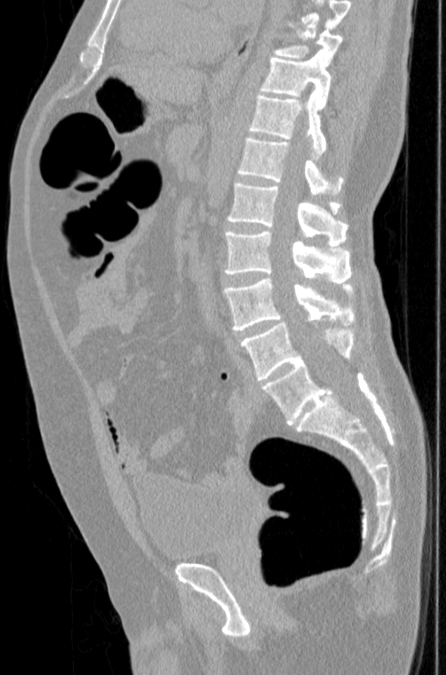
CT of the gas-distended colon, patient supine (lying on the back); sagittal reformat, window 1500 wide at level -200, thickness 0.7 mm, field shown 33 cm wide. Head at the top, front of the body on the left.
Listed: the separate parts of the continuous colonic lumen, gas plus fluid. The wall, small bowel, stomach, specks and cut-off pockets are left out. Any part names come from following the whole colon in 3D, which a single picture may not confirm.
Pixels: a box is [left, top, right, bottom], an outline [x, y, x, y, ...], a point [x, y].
The plane lies in the midline. 4 separate pieces of colon lumen.
1. Transverse colon: [40, 113, 120, 187]; 4.2 cm wide; no fluid.
2. Sigmoid colon: outline [135, 161, 150, 161, 157, 168, 160, 187, 156, 198, 142, 208, 127, 200, 126, 204, 137, 214, 137, 221, 128, 233, 114, 240, 95, 233, 102, 244, 98, 253, 72, 254, 71, 241, 63, 226, 67, 215, 84, 207, 89, 209, 90, 202, 108, 191, 124, 168]; 3.1 cm wide; gas-filled, no fluid.
3. Transverse colon: [76, 183, 96, 191]; 0.6 cm wide; no fluid.
4. Rectum near the sigmoid colon: [250, 438, 361, 586]; 5.5 cm wide; gas-filled; some tagged residue lies along the wall.